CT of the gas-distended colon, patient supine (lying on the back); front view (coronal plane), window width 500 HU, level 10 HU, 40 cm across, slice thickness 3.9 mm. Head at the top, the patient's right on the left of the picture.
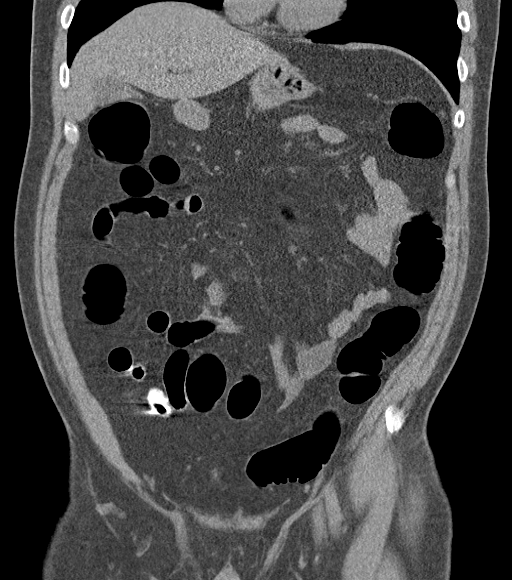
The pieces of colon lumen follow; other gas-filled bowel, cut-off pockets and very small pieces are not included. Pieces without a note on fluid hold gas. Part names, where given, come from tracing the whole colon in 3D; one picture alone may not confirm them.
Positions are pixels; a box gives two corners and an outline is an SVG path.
Colon lumen: 9 pieces.
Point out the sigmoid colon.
On the patient's right, x1=187 y1=357 x2=224 y2=409, 2.9 cm wide; near the midline, x1=228 y1=380 x2=259 y2=417, 2.2 cm wide; on the patient's left, outline M323 417L335 421L337 435L327 459L319 464L313 477L301 482L299 476L291 481L286 476L285 482L279 480L276 483L270 479L262 485L250 476L248 467L256 454L307 432H314L316 422Z, 3.1 cm wide; sigmoid colon near the descending colon, on the patient's left, outline M398 307L410 308L417 316V327L411 337L398 341L399 347L390 355L382 348H376L383 356L377 357L380 361L377 372L350 368L342 371L338 365L342 350L363 338L378 315Z, 2.6 cm wide; on the patient's left, x1=340 y1=377 x2=379 y2=402, 1.9 cm wide.
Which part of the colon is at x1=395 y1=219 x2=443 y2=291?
Descending colon, 3.3 cm wide.
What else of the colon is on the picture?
Cecum near the ascending colon, on the patient's right, x1=85 y1=266 x2=124 y2=323, 2.8 cm wide.
Hepatic flexure, on the patient's right, x1=89 y1=102 x2=149 y2=162, 3.7 cm wide.
Left colic (splenic) flexure, on the patient's left, x1=389 y1=105 x2=442 y2=156, 3.6 cm wide.